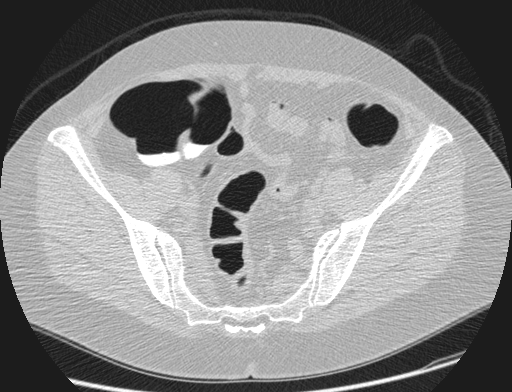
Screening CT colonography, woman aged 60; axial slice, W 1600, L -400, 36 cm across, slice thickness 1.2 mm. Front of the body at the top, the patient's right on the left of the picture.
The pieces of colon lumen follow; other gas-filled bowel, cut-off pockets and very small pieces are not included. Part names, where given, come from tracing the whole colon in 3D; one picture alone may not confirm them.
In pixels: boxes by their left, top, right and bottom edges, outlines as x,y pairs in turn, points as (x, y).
Patient supine (lying on the back): fluid settles along the posterior wall.
Height: about 8 cm below the iliac crests. The open lumen of the colon shows in 5 places.
Cecum, on the patient's right, at (l=110, t=80, r=230, b=165): 4.3 cm wide, 10% of it is fluid, tagged (550 HU), up to 11 mm deep, fluid at (l=186, t=142, r=208, b=158) and (l=138, t=150, r=178, b=165). Sigmoid colon, near the midline, at outline (216,207,219,210,222,210,235,218,232,224,236,229,240,231,240,233,232,235,219,235,218,236,220,237,211,236,210,229,213,222,212,217,215,215,213,214,213,212): 1.4 cm wide, filled with gas. Sigmoid colon, near the midline, at (l=213, t=243, r=242, b=273): 1.4 cm wide, filled with gas. Sigmoid colon, near the midline, at outline (251,172,260,174,264,183,262,188,257,191,254,200,245,212,226,207,218,200,221,192,232,180): 2.1 cm wide, gas-filled, no fluid. Junction of the sigmoid and descending colon, on the patient's left, at (l=348, t=105, r=397, b=145): 2.5 cm wide, gas only.
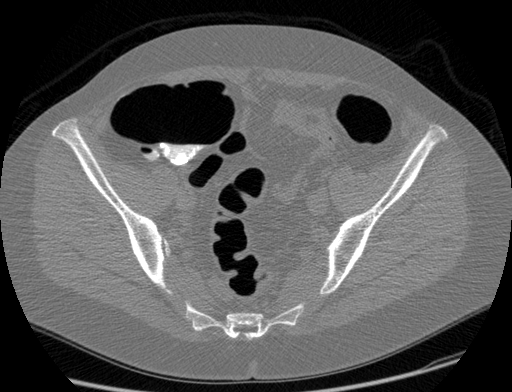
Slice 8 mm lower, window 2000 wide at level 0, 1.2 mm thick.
Colon lumen: 4 pieces.
Cecum, on the patient's right, at (l=111, t=81, r=233, b=164): 4.8 cm wide, fluid fills about 10%, tagged (900 HU), up to 18 mm deep, fluid at (l=157, t=140, r=208, b=164). Sigmoid colon near the rectum, near the midline, at outline (234,220,238,220,242,224,246,242,245,247,233,252,231,257,237,262,252,256,257,264,252,273,252,279,255,282,254,290,249,294,237,293,231,287,230,279,239,274,239,269,224,270,214,251,214,243,222,238,215,232,216,224): 1.7 cm wide, gas-filled, no fluid. Sigmoid colon, near the midline, at outline (248,169,257,169,261,172,263,179,260,182,260,190,256,196,253,196,244,190,234,187,233,189,237,191,236,192,245,207,240,212,228,209,220,203,220,194,230,184,235,187,234,183,236,178): 1.5 cm wide, no fluid. Sigmoid colon near the descending colon, on the patient's left, at (l=337, t=96, r=390, b=142): 2.9 cm wide, no fluid.
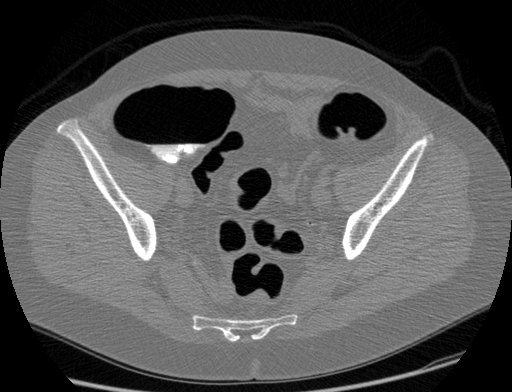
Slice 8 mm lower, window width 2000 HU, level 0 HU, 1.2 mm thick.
The open lumen of the colon shows in 6 places.
Cecum, on the patient's right, at (l=114, t=85, r=234, b=163): 4.8 cm wide, 10% of it is fluid, tagged (770 HU), up to 15 mm deep, fluid at (l=145, t=142, r=205, b=163). Sigmoid colon, near the midline, at (l=220, t=221, r=244, b=250): 1.6 cm wide, gas-filled, no fluid. Upper rectum or lowest sigmoid colon, near the midline, at outline (246,254,256,255,259,258,249,270,254,276,266,264,275,265,279,268,282,279,276,295,271,297,262,287,257,287,244,295,237,292,232,278,234,267,236,266,234,263): 1.7 cm wide, filled with gas. Sigmoid colon, near the midline, at (l=238, t=168, r=270, b=209): 1.9 cm wide, gas only. Sigmoid colon, near the midline, at outline (259,221,273,226,273,242,279,240,287,231,290,231,297,234,301,241,302,248,299,251,293,250,292,251,294,252,287,252,282,251,277,247,272,247,270,243,266,245,258,243,254,233,254,225): 1.3 cm wide, no fluid. Sigmoid colon near the descending colon, on the patient's left, at (l=319, t=93, r=385, b=138): 2.3 cm wide, no fluid.